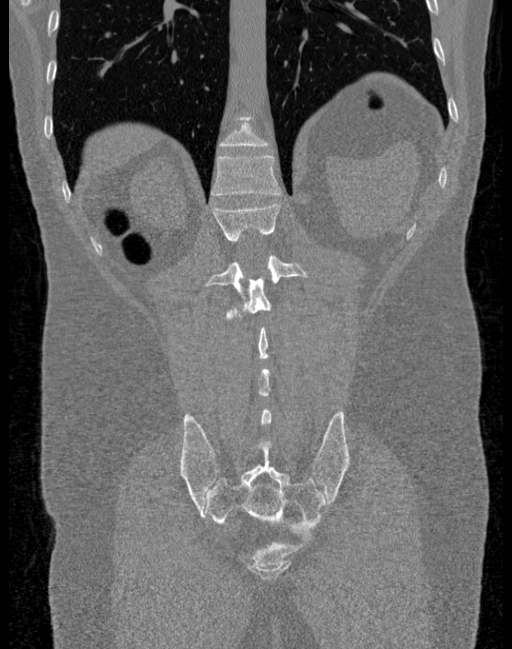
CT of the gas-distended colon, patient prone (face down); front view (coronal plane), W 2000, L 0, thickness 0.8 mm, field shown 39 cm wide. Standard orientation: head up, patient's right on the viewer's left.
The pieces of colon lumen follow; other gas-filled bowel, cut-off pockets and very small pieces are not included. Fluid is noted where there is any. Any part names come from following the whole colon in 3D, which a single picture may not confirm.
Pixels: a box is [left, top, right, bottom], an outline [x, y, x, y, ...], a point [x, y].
Colon lumen: 3 pieces.
Colon, on the patient's right, at [106, 210, 128, 235]: 1.5 cm wide. Colon, on the patient's right, at [123, 234, 149, 263]: 1.8 cm wide. Colon, on the patient's left, at [370, 97, 381, 108]: 0.7 cm wide.